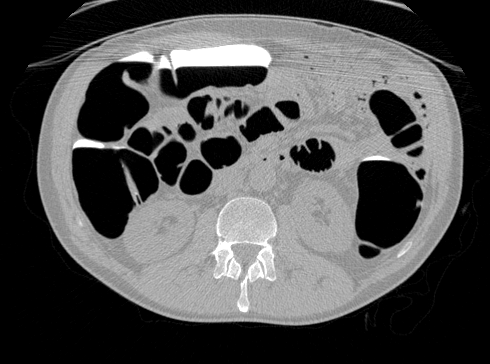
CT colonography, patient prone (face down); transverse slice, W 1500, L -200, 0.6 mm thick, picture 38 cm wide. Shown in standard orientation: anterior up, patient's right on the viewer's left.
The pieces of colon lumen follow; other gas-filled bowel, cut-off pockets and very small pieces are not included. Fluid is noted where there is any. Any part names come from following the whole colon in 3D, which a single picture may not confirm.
In pixels: boxes by their left, top, right and bottom edges, outlines as x,y pairs in turn, points as (x, y).
Level: about 7 cm above the iliac crests. The open lumen of the colon shows in 5 places.
1. Colon, on the patient's right: outline (236,44,253,44,267,52,265,76,258,83,209,84,178,97,163,90,160,68,152,65,147,77,138,81,130,77,126,68,122,71,121,82,138,92,148,109,129,128,123,126,120,138,92,140,115,153,125,149,147,159,155,172,157,187,142,200,128,166,120,158,134,204,119,235,108,237,100,233,81,205,72,160,74,144,86,138,78,128,78,118,92,80,119,59,138,52,146,52,156,61,164,57,171,63,178,50); 3.9 cm wide; about 20% fluid, tagged bright, near 810 HU, up to 23 mm deep, fluid at (l=117, t=44, r=267, b=73) and (l=73, t=138, r=107, b=149).
2. Colon, on the patient's left: (l=356, t=156, r=422, b=247); 4.5 cm wide; under 5% fluid, tagged (670 HU), up to 5 mm deep, fluid at (l=362, t=156, r=393, b=161).
3. Colon, on the patient's left: (l=359, t=245, r=378, b=257); 0.9 cm wide.
4. Colon, on the patient's left: outline (381,90,391,92,401,99,414,116,414,120,406,123,391,134,387,134,384,131,377,115,370,107,372,95); 2.5 cm wide.
5. Colon, on the patient's left: outline (414,125,418,125,420,127,421,135,418,139,409,144,399,147,395,146,392,143,392,138,395,135); 1.1 cm wide.